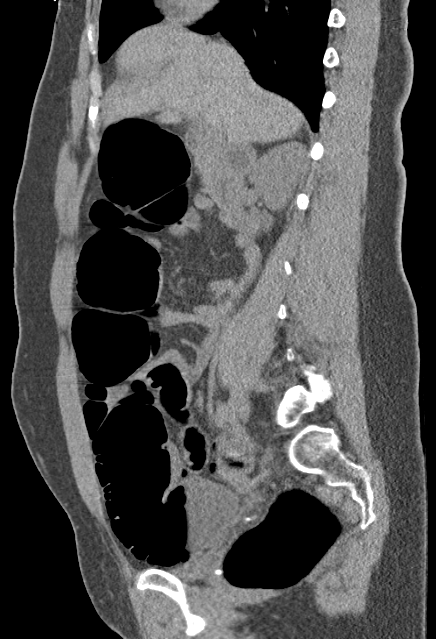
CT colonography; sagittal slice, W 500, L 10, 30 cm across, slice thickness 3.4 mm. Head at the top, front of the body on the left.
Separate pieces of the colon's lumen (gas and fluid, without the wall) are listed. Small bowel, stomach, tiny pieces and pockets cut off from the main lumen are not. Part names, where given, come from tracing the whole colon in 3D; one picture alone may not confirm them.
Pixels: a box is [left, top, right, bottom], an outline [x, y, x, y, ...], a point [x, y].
The fluid lies against the back wall of the bowel, so the patient is supine (lying on the back).
The plane lies 3 cm right of the midline. Colon lumen: 7 pieces.
| Part | Place | Width | Content |
| --- | --- | --- | --- |
| transverse colon | [73, 311, 147, 384] | 4.2 cm | no fluid |
| transverse colon | [78, 235, 160, 318] | 5.0 cm | almost all gas |
| stretch from the ascending colon to the cecum | outline [119, 406, 153, 407, 165, 432, 158, 448, 162, 452, 174, 449, 182, 455, 172, 480, 161, 492, 162, 505, 168, 504, 172, 492, 180, 487, 181, 494, 185, 494, 192, 474, 219, 481, 236, 495, 235, 509, 224, 530, 197, 558, 177, 557, 167, 565, 149, 561, 148, 552, 139, 558, 132, 551, 135, 545, 127, 546, 114, 531, 112, 521, 121, 517, 118, 513, 111, 517, 108, 511, 107, 503, 113, 499, 105, 495, 113, 491, 105, 489, 112, 482, 102, 484, 100, 480, 96, 464, 104, 466, 103, 461, 97, 460, 103, 454, 95, 453, 94, 441] | 4.1 cm | fluid fills about 25%, untagged (20 HU), up to 39 mm deep, fluid at [165, 449, 182, 480] and [181, 474, 236, 559] |
| hepatic flexure | [99, 120, 189, 206] | 4.3 cm | gas-filled, no fluid |
| ascending colon | [125, 393, 152, 403] | 0.6 cm | gas only |
| hepatic flexure running into the ascending colon | outline [180, 187, 184, 191, 185, 196, 183, 210, 177, 218, 164, 222, 150, 218, 144, 213, 145, 212, 143, 210, 145, 208, 156, 203] | 1.7 cm | gas-filled, no fluid |
| rectum | outline [296, 492, 311, 499, 333, 519, 336, 533, 330, 543, 307, 572, 286, 586, 241, 586, 232, 582, 225, 566, 237, 542, 265, 523, 279, 500] | 4.5 cm | no fluid |